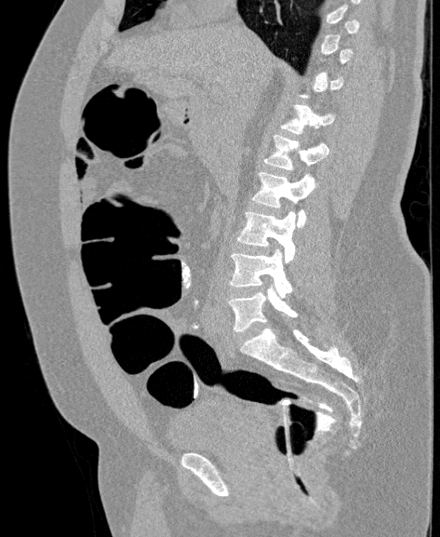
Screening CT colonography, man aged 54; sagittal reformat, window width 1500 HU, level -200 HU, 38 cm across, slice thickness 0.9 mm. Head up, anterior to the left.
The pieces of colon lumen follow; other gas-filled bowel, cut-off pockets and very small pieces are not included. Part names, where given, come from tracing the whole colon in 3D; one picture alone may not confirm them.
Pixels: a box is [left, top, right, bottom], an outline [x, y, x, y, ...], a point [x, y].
The fluid lies against the back wall of the bowel, so the patient is supine (face up).
The plane lies 2 cm right of the midline. 6 separate pieces of colon lumen.
Cecum near the ascending colon at [81, 195, 190, 324]: 4.4 cm wide, under 5% fluid, tagged (480 HU), up to 9 mm deep, fluid at [180, 261, 190, 295]. Transverse colon near the hepatic flexure at [82, 85, 159, 157]: 4.8 cm wide, no fluid. Sigmoid colon at [110, 315, 173, 373]: 4.3 cm wide, gas only. Sigmoid colon at [147, 362, 198, 408]: 3.6 cm wide, fluid fills about 5%, tagged (460 HU), up to 6 mm deep, fluid at [192, 377, 198, 401]. Rectum near the sigmoid colon at outline [184, 335, 197, 337, 212, 349, 222, 374, 238, 370, 256, 373, 274, 388, 296, 396, 290, 404, 301, 409, 306, 406, 305, 409, 310, 411, 309, 406, 320, 402, 330, 405, 335, 419, 330, 430, 320, 435, 314, 432, 303, 441, 299, 453, 293, 452, 290, 426, 298, 423, 303, 430, 305, 428, 301, 422, 292, 420, 290, 407, 246, 399, 219, 382, 204, 382, 180, 346]: 2.6 cm wide, 20% of it is fluid, tagged bright, near 520 HU, up to 24 mm deep, fluid at [270, 397, 293, 406] and [308, 402, 335, 435]. Rectum at [277, 427, 285, 453]: 0.6 cm wide, gas, with bright residue at its wall.